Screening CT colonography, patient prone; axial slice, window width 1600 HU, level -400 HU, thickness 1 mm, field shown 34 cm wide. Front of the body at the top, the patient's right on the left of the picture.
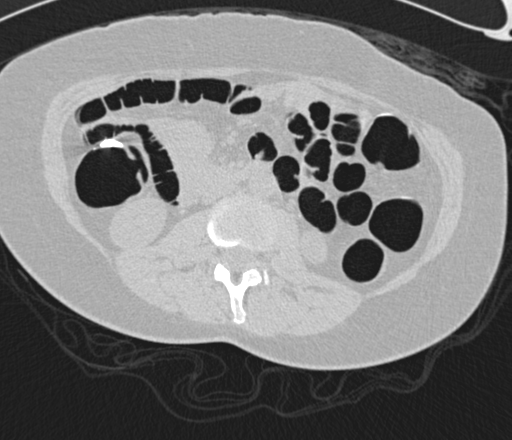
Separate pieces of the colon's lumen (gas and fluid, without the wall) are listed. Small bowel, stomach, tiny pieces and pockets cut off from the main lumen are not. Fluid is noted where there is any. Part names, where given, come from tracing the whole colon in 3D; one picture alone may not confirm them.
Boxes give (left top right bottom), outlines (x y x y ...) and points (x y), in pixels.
The slice lies about 8 cm above the top of the iliac crests. Colon lumen: 4 pieces.
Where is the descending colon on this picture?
On the patient's left, (343 240 382 281), 2.4 cm wide.
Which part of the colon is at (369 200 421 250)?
Transverse colon, 3.1 cm wide.
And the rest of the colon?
Hepatic flexure running into the ascending colon, on the patient's right, (76 139 147 206), 3.8 cm wide, about 5% fluid, contrast-tagged, about 1650 HU, up to 7 mm deep, fluid at (101 139 122 149).
Transverse colon, on the patient's left, (362 117 418 169), 2.8 cm wide.